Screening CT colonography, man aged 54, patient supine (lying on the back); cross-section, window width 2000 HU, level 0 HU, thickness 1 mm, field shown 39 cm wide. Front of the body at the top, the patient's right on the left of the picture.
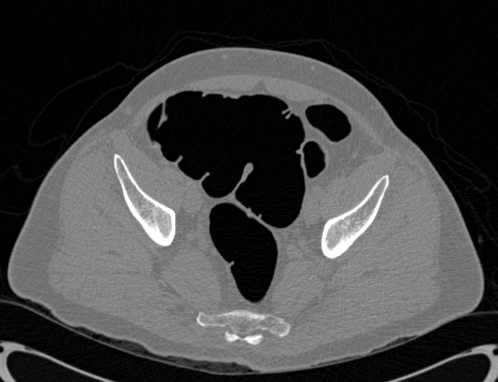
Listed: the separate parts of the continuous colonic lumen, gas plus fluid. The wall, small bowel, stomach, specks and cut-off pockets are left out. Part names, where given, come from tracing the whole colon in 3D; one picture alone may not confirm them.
Pixels: a box is [left, top, right, bottom], an outline [x, y, x, y, ...], a point [x, y].
The slice lies about 10 cm below the iliac crests. Colon lumen: 4 pieces.
Colon, across the midline, at [148, 91, 304, 227]: 5.8 cm wide, gas-filled, no fluid. Colon, near the midline, at outline [222, 203, 234, 205, 258, 222, 271, 233, 275, 242, 272, 277, 263, 296, 256, 301, 241, 293, 231, 271, 234, 261, 225, 259, 213, 242, 210, 213]: 3.6 cm wide, no fluid. Colon, on the patient's left, at [303, 142, 324, 177]: 1.4 cm wide, gas-filled, no fluid. Colon, on the patient's left, at [306, 105, 350, 140]: 2.1 cm wide, gas-filled, no fluid.